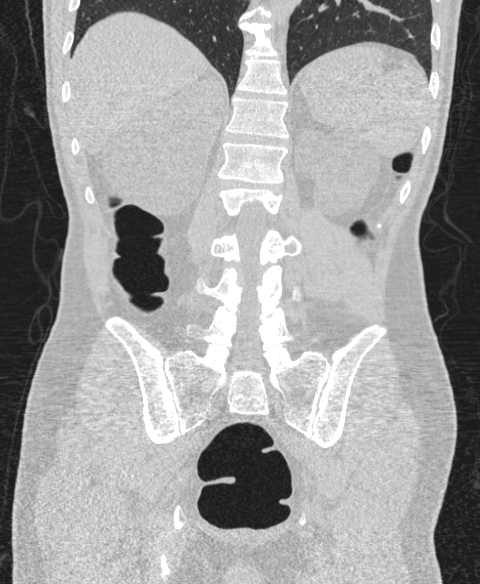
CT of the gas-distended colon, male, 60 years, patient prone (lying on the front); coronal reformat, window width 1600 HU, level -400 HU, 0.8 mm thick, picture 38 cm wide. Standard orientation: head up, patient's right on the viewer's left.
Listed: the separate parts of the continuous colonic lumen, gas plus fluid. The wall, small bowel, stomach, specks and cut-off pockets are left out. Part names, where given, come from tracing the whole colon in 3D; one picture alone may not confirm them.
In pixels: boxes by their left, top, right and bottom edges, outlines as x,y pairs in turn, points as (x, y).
Colon lumen: 4 pieces.
Ascending colon, on the patient's right, at (l=113, t=205, r=167, b=309): 3.6 cm wide, filled with gas. Rectum, across the midline, at (l=198, t=423, r=291, b=528): 4.0 cm wide, gas-filled, no fluid. Descending colon, on the patient's left, at (l=351, t=222, r=364, b=235): 0.9 cm wide, gas-filled, no fluid. Descending colon, on the patient's left, at (l=393, t=154, r=411, b=171): 1.2 cm wide, gas-filled, no fluid.